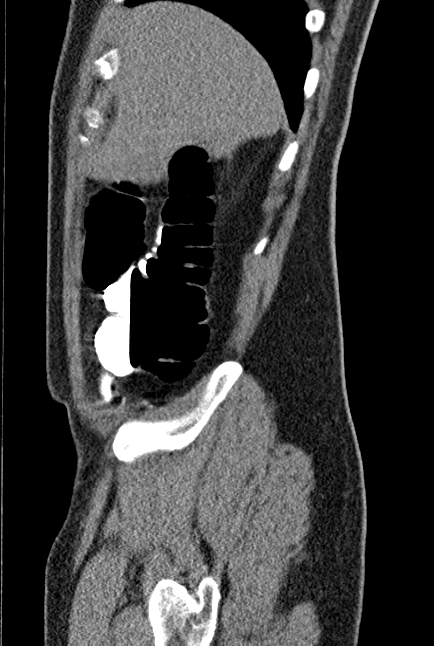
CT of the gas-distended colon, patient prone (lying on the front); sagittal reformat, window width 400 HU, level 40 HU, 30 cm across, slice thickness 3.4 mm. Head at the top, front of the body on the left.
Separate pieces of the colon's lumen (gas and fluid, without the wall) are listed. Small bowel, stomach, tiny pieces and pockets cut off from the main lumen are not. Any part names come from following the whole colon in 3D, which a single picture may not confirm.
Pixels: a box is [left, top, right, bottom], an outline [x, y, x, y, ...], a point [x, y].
The plane lies 12 cm right of the midline. Colon lumen: 3 pieces.
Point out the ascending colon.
[163, 199, 212, 221], 1.6 cm wide, gas only; hepatic flexure running into the ascending colon, [171, 149, 211, 194], 2.3 cm wide, gas only.
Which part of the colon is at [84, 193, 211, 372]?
Transverse colon, cecum-ascending junction and cecum, joined on this picture, 5.2 cm wide, about 20% fluid, contrast-tagged, about 780 HU, up to 28 mm deep, fluid at [157, 226, 164, 241], [139, 253, 159, 273] and [94, 267, 134, 366].